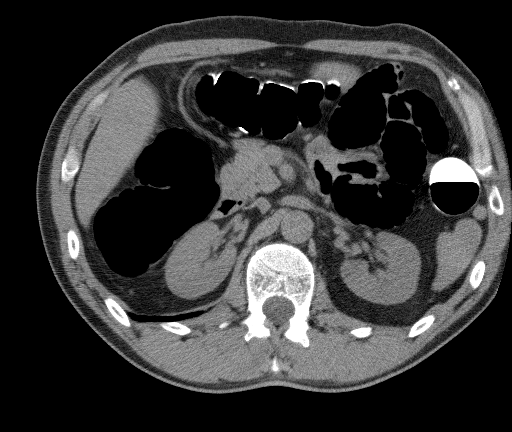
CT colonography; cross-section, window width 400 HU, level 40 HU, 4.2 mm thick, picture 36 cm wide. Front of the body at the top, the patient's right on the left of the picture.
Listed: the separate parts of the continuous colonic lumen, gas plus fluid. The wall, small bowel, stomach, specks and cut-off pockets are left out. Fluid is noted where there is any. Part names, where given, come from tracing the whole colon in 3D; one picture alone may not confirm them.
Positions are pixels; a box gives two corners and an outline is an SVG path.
The fluid lies against the front wall of the bowel, so the patient is prone (face down).
Level: about 12 cm above the top of the iliac crests. The open lumen of the colon shows in 3 places.
Transverse colon running into the hepatic flexure, on the patient's right, at outline M171 130L181 131L193 144L197 141L207 148L216 198L205 215L173 236L158 257L144 260L141 271L122 273L109 263L98 243L96 218L101 209L126 191L147 188L162 192L174 187L171 183H152L151 174L142 181L143 166L138 167L157 137Z: 4.7 cm wide. Transverse colon, near the midline, at outline M225 73L254 80L257 83L254 95L258 98L269 84L290 90L296 98L301 85L319 84L322 94L313 106L316 114L311 121L304 122L295 112L294 127L274 138L264 134L261 122L256 132L231 124L206 108L199 92L203 82L209 79L212 93Z: 3.0 cm wide, gas, with bright residue at its wall. Descending colon, on the patient's left, at x1=431 y1=159 x2=478 y2=212: 3.2 cm wide, about 45% fluid, tagged bright, near 2000 HU, up to 19 mm deep, fluid at x1=431 y1=159 x2=478 y2=185.
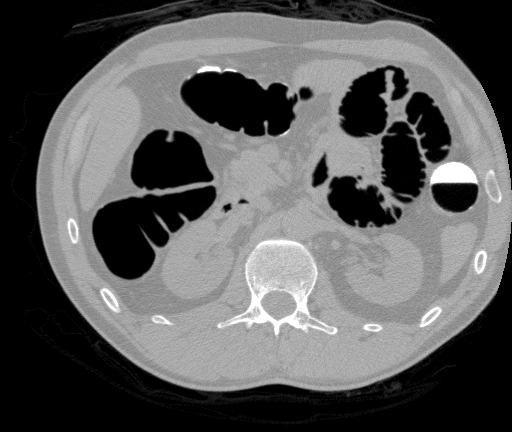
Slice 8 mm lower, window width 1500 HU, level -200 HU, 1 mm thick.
The open lumen of the colon shows in 4 places.
Hepatic flexure, on the patient's right, at outline M209 186L214 188L212 202L191 220L179 211L183 222L173 231L152 212L167 233L164 244H156L139 228L154 254L141 275L126 278L109 268L93 233L99 210L131 197H161Z: 3.3 cm wide. Transverse colon, on the patient's right, at x1=131 y1=130 x2=212 y2=189: 3.3 cm wide. Transverse colon, on the patient's right, at x1=181 y1=66 x2=296 y2=135: 3.8 cm wide, 5% of it is fluid, contrast-tagged, about 700 HU, up to 6 mm deep, fluid at x1=197 y1=66 x2=236 y2=74. Descending colon, on the patient's left, at x1=432 y1=162 x2=477 y2=211: 3.1 cm wide, fluid fills about 45%, tagged (2020 HU), up to 17 mm deep, fluid at x1=432 y1=162 x2=476 y2=185.
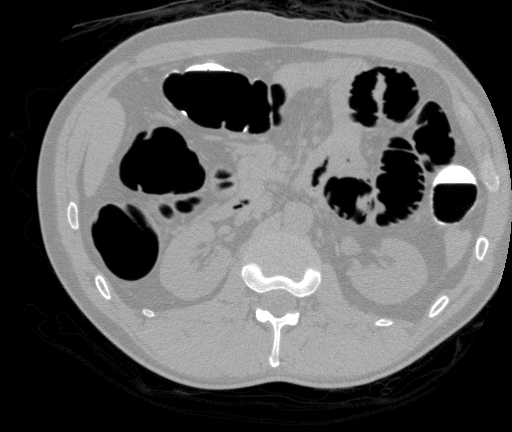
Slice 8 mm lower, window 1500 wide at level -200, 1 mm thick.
5 separate pieces of colon lumen.
Ascending colon near the hepatic flexure, on the patient's right, at x1=92 y1=205 x2=157 y2=279: 3.9 cm wide. Transverse colon, on the patient's right, at x1=120 y1=127 x2=204 y2=193: 3.9 cm wide. Transverse colon, on the patient's right, at x1=163 y1=63 x2=283 y2=132: 4.2 cm wide, 5% of it is fluid, contrast-tagged, about 880 HU, fluid at x1=173 y1=63 x2=231 y2=75. Hepatic flexure, on the patient's right, at x1=177 y1=198 x2=198 y2=211: 0.7 cm wide. Descending colon, on the patient's left, at x1=434 y1=166 x2=475 y2=221: 2.9 cm wide, 30% of it is fluid, tagged (1960 HU), up to 15 mm deep, fluid at x1=434 y1=166 x2=474 y2=186.